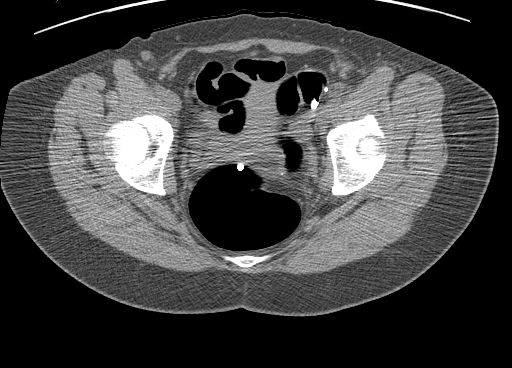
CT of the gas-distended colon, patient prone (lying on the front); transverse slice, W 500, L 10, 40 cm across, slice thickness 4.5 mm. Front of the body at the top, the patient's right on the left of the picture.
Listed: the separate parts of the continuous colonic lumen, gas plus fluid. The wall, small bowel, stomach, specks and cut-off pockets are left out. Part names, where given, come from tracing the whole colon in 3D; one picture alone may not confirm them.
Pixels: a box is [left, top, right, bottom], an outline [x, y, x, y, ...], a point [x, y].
Level: about 12 cm below the iliac crests. 3 separate pieces of colon lumen.
Rectum near the sigmoid colon, across the midline, at [190, 167, 299, 249]: 4.7 cm wide, gas-filled; some tagged residue lies along the wall. Sigmoid colon, on the patient's left, at [279, 79, 298, 113]: 1.4 cm wide, gas only. Sigmoid colon, on the patient's left, at [299, 74, 320, 100]: 1.4 cm wide, filled with gas.